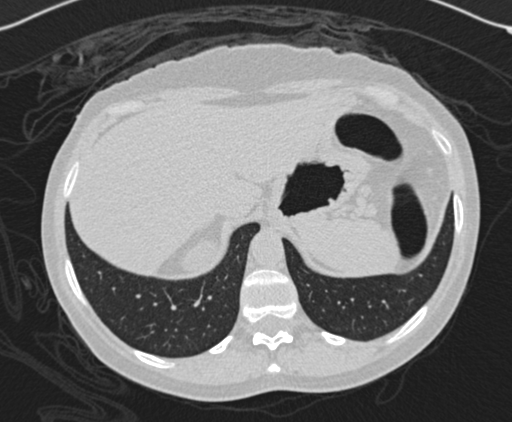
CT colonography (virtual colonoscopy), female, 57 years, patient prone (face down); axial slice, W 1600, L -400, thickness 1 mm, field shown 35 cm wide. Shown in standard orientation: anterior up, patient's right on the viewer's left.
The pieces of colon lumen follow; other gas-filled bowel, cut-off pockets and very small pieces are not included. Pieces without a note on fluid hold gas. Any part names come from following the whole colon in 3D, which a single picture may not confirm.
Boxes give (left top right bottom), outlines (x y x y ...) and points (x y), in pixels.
Level: about 16 cm above the top of the iliac crests. The open lumen of the colon shows in 2 places.
Transverse colon near the left colic (splenic) flexure, on the patient's left, at (336 115 400 159): 2.3 cm wide. Left colic (splenic) flexure, on the patient's left, at (392 185 426 256): 2.2 cm wide.
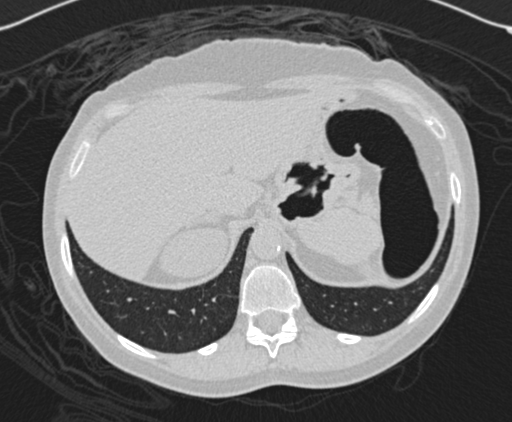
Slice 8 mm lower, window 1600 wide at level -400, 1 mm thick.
Colon lumen: one piece.
Left colic (splenic) flexure running into the transverse colon, on the patient's left, at outline (345 110 375 110 390 117 410 143 425 182 437 218 436 237 423 262 406 276 389 274 383 262 380 184 385 167 367 159 359 142 353 144 352 154 339 154 327 136 330 118): 3.7 cm wide.
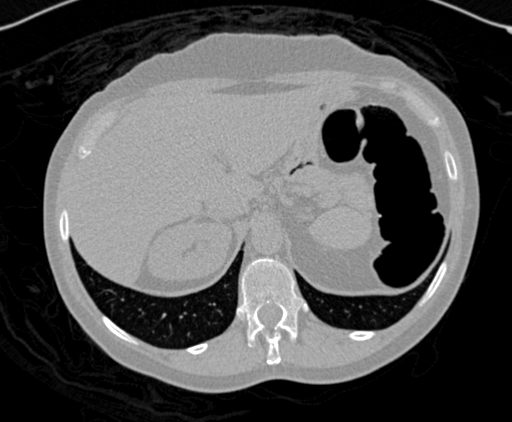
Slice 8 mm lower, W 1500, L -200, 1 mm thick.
One piece of colon lumen.
Left colic (splenic) flexure running into the transverse colon, on the patient's left, at outline (369 106 394 113 402 122 404 134 418 144 428 172 428 191 436 202 430 213 441 216 444 228 433 259 403 286 385 283 374 267 391 241 381 234 382 214 377 209 374 191 377 164 363 155 367 138 359 141 352 158 343 161 329 156 323 140 323 126 331 114 353 111 359 133 365 125 362 109): 3.7 cm wide.